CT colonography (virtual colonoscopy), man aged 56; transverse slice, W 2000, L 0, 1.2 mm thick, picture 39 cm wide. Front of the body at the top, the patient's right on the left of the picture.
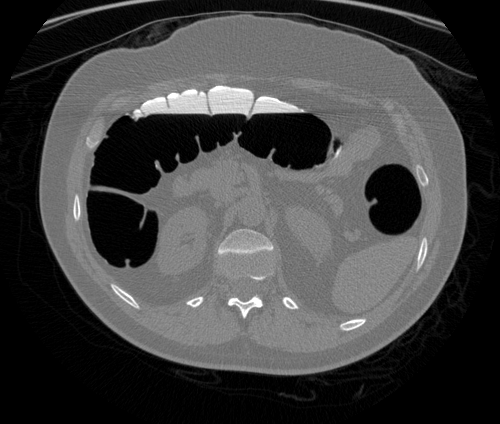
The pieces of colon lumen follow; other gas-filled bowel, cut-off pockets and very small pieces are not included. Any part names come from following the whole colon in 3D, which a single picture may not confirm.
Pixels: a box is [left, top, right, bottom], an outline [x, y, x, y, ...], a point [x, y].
Patient prone (lying on the front): fluid settles along the anterior wall.
The slice lies about 12 cm above the top of the iliac crests. Colon lumen: 3 pieces.
1. Right colic (hepatic) flexure running into the ascending colon, on the patient's right: [87, 191, 157, 266]; 3.9 cm wide; gas only.
2. Transverse colon running into the right colic (hepatic) flexure, across the midline: outline [217, 85, 245, 88, 255, 97, 273, 97, 315, 116, 330, 133, 324, 160, 298, 169, 290, 163, 282, 166, 273, 160, 273, 146, 265, 157, 241, 146, 241, 130, 232, 131, 232, 139, 221, 145, 217, 140, 214, 148, 205, 151, 197, 133, 193, 137, 198, 149, 195, 157, 182, 162, 177, 151, 177, 164, 171, 171, 165, 171, 156, 158, 153, 163, 159, 178, 144, 192, 91, 183, 94, 153, 109, 137, 107, 131, 117, 120, 128, 116, 136, 122, 134, 111, 147, 100, 188, 89, 206, 92]; 4.5 cm wide; fluid fills about 25%, tagged (700 HU), up to 28 mm deep, fluid at [133, 85, 306, 120].
3. Descending colon, on the patient's left: [365, 165, 420, 233]; 3.4 cm wide; no fluid.